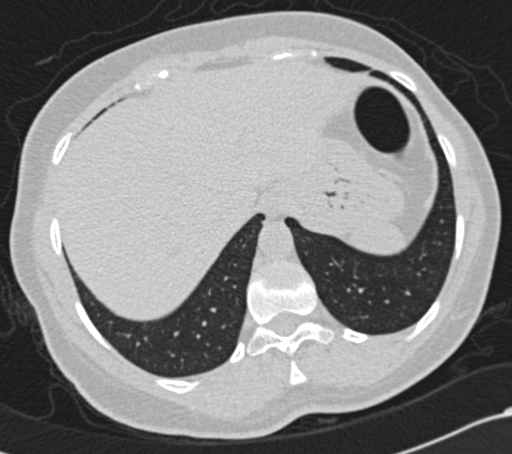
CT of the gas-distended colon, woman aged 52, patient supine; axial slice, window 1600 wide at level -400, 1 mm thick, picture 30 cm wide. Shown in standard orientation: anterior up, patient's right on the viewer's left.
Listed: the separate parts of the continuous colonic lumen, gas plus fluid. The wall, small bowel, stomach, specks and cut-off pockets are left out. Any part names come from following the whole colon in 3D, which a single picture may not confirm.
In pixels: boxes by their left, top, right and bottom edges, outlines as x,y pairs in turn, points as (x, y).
Level: about 16 cm above the top of the iliac crests. One piece of colon lumen.
1. Colon, on the patient's left: (l=355, t=88, r=408, b=151); 2.7 cm wide; gas-filled, no fluid.